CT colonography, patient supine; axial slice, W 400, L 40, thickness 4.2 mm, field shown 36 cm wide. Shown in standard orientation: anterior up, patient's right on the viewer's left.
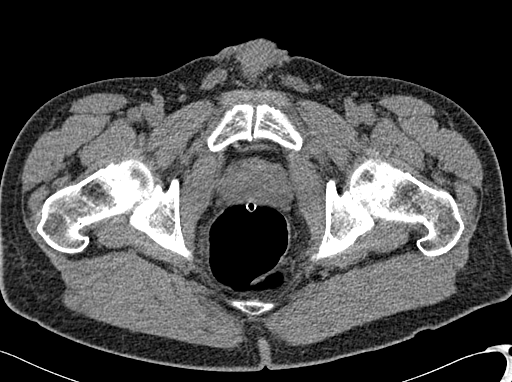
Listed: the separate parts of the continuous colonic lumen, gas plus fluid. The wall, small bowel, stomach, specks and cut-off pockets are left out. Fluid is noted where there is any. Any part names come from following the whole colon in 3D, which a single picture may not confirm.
In pixels: boxes by their left, top, right and bottom edges, outlines as x,y pairs in turn, points as (x, y).
Height: about 17 cm below the top of the iliac crests. One piece of colon lumen.
1. Rectum, near the midline: (l=211, t=207, r=286, b=293); 4.5 cm wide; a trace of fluid.